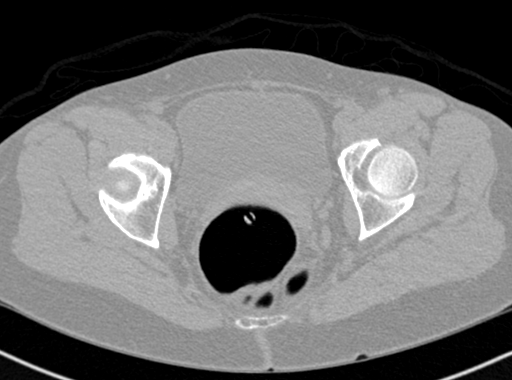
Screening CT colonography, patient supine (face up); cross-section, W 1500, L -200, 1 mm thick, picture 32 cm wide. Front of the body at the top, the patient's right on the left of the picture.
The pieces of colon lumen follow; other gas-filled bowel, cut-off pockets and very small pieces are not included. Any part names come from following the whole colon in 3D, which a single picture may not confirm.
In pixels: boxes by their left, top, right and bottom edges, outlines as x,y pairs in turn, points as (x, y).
Level: about 12 cm below the top of the iliac crests. The open lumen of the colon shows in 2 places.
| Part | Side | Place | Width | Content |
| --- | --- | --- | --- | --- |
| rectum | near the midline | (l=200, t=207, r=295, b=291) | 4.7 cm | gas only |
| rectosigmoid region | near the midline | (l=288, t=275, r=305, b=291) | 0.8 cm | gas-filled, no fluid |